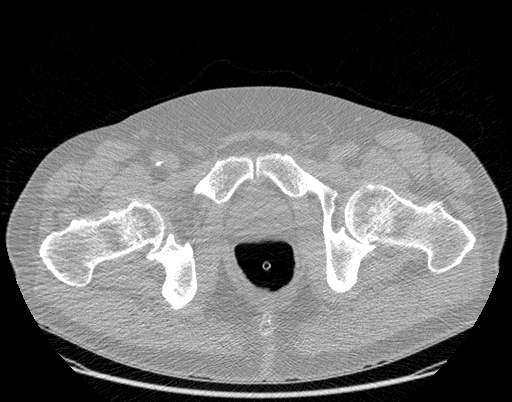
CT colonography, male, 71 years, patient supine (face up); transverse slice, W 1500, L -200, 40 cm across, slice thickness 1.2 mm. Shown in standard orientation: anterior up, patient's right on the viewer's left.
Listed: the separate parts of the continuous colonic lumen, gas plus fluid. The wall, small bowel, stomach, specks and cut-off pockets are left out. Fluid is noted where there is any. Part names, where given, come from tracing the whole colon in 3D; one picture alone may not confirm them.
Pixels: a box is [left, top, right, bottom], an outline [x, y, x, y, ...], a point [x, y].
Level: about 18 cm below the top of the iliac crests. Colon lumen: one piece.
1. Rectum, near the midline: [235, 242, 294, 290]; 3.4 cm wide.